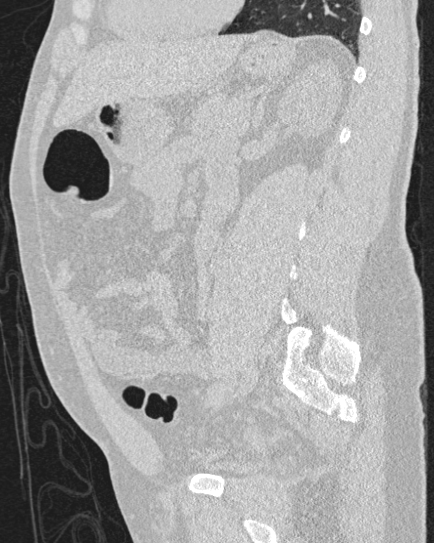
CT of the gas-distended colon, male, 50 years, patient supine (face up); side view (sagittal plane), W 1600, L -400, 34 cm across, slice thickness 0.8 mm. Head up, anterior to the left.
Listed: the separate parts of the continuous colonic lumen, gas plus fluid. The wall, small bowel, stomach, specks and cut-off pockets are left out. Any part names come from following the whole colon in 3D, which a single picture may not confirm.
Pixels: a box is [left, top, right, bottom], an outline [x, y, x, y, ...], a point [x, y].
The plane lies 4 cm left of the midline. 3 separate pieces of colon lumen.
Transverse colon at [44, 130, 108, 199]: 4.2 cm wide, gas only. Sigmoid colon at [123, 386, 144, 408]: 1.4 cm wide, gas only. Sigmoid colon at [145, 393, 176, 421]: 1.4 cm wide, gas only.